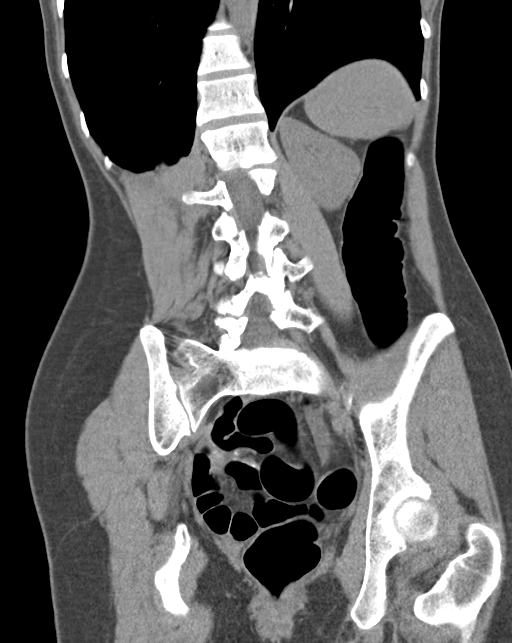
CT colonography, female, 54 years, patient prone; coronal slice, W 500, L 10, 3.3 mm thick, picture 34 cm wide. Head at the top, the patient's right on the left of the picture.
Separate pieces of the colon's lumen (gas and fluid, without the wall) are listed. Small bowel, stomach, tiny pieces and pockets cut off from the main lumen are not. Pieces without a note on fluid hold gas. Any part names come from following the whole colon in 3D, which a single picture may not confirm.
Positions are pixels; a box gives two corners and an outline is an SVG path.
5 separate pieces of colon lumen.
Sigmoid colon near the rectum, near the midline, at x1=239 y1=401 x2=293 y2=433: 2.0 cm wide. Rectum at x1=245 y1=523 x2=318 y2=590: 3.4 cm wide. Sigmoid colon, on the patient's left, at x1=262 y1=459 x2=311 y2=500: 2.0 cm wide. Sigmoid colon, on the patient's left, at x1=318 y1=472 x2=354 y2=507: 2.1 cm wide. Descending colon, on the patient's left, at x1=343 y1=140 x2=404 y2=342: 3.6 cm wide.